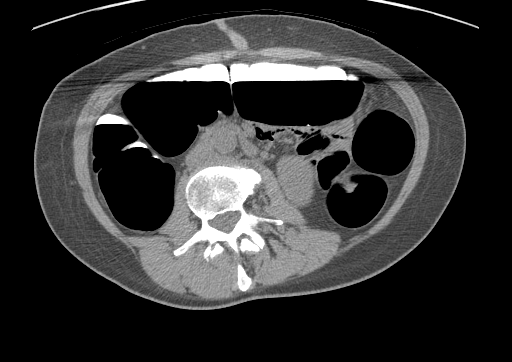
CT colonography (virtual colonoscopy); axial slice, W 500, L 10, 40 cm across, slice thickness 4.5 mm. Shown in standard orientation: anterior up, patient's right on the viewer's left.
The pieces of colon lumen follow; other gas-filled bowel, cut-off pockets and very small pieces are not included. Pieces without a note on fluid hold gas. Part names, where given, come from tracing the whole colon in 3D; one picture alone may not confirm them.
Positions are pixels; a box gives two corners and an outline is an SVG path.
The fluid lies against the front wall of the bowel, so the patient is prone (face down).
The slice lies about 6 cm above the iliac crests. Colon lumen: 4 pieces.
| Part | Side | Place | Width | Content |
| --- | --- | --- | --- | --- |
| ascending colon near the hepatic flexure | on the patient's right | x1=94 y1=115 x2=173 y2=229 | 5.1 cm | 5% of it is fluid, tagged (1060 HU), up to 9 mm deep, fluid at x1=96 y1=115 x2=125 y2=126 and x1=134 y1=142 x2=144 y2=148 |
| transverse colon | across the midline | outline M260 63L310 69L335 67L357 79L361 94L348 113L326 122L282 124L245 117L236 104L234 83L228 82L230 110L217 108L212 120L197 122L189 144L172 155L160 152L148 140L124 104V95L129 90L157 77L206 65L231 69L235 64Z | 5.2 cm | fluid fills about 25%, tagged (760 HU), up to 17 mm deep, fluid at x1=148 y1=63 x2=357 y2=84 |
| descending colon | on the patient's left | x1=329 y1=177 x2=385 y2=226 | 2.5 cm | gas |
| transverse colon | on the patient's left | x1=353 y1=112 x2=413 y2=173 | 4.4 cm | gas |